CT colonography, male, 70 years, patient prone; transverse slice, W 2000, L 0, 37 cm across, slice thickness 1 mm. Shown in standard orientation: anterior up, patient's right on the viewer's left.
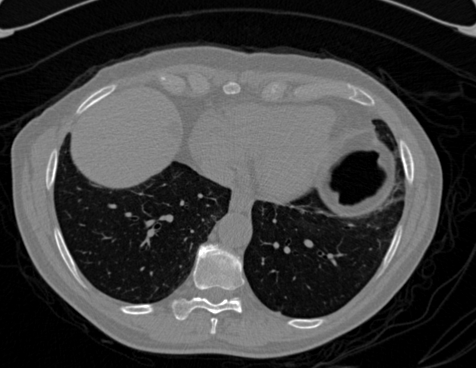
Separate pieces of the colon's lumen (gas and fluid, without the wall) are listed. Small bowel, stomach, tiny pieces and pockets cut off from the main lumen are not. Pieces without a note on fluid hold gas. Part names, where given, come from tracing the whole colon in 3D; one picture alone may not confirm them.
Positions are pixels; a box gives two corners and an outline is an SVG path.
Height: about 22 cm above the iliac crests. One piece of colon lumen.
1. Colonic loop, on the patient's left: x1=331 y1=151 x2=384 y2=204; 3.4 cm wide.